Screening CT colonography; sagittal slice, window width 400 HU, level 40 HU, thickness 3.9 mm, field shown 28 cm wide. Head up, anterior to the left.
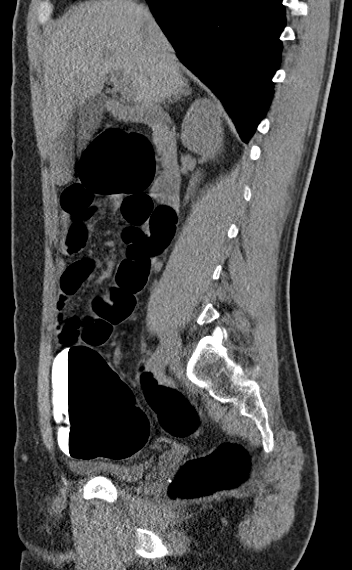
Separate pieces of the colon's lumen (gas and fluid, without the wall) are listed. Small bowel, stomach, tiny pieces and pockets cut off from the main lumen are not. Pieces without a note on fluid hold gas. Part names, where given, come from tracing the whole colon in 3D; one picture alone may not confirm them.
In pixels: boxes by their left, top, right and bottom edges, outlines as x,y pairs in turn, points as (x, y).
Patient prone (face down): fluid settles along the anterior wall.
The plane lies 4 cm right of the midline. The open lumen of the colon shows in 4 places.
1. Colonic loop: (l=52, t=347, r=148, b=457); 5.3 cm wide; about 20% fluid, tagged (740 HU), up to 16 mm deep, fluid at (l=52, t=349, r=72, b=454).
2. Colonic loop: (l=80, t=129, r=153, b=192); 4.3 cm wide.
3. Colonic loop: outline (147,376,150,376,149,378,155,382,153,385,155,387,171,390,186,407,192,410,195,416,195,424,189,432,175,434,164,427,159,412,147,399,142,379); 2.3 cm wide.
4. Rectum: outline (224,446,235,447,246,459,242,476,235,483,204,492,171,493,171,487,188,464,213,456); 2.7 cm wide.